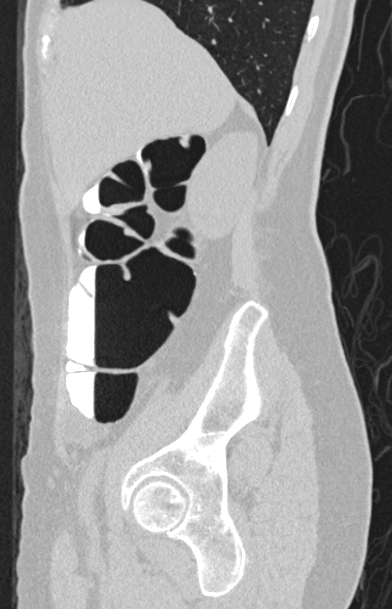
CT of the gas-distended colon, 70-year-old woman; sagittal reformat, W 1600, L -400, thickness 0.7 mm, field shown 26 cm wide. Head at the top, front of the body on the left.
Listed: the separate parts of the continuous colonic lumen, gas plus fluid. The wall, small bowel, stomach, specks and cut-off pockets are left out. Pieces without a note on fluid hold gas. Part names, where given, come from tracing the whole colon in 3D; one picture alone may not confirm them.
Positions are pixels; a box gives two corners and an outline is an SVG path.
Patient prone (lying on the front): fluid settles along the front wall.
The plane lies 7 cm right of the midline. The open lumen of the colon shows in 7 places.
Stretch from the ascending colon to the cecum at x1=66 y1=248 x2=194 y2=367: 5.8 cm wide, 25% of it is fluid, tagged (950 HU), up to 22 mm deep, fluid at x1=66 y1=266 x2=98 y2=367. Cecum at x1=66 y1=372 x2=136 y2=422: 3.1 cm wide, 40% of it is fluid, tagged (1330 HU), up to 21 mm deep, fluid at x1=66 y1=372 x2=97 y2=418. Transverse colon at outline M97 220L121 227L125 236L137 239L142 242L141 245L119 258L113 259L98 258L88 249L80 251L79 241L82 232L86 231L88 226Z: 2.3 cm wide, about 5% fluid, tagged bright, near 460 HU, up to 6 mm deep, fluid at x1=79 y1=235 x2=87 y2=251. Transverse colon at outline M128 160L136 163L141 171L144 184L142 198L140 200L115 202L108 206L101 204L100 207H85L83 204L84 194L90 188L100 184L105 177H109L122 185L126 184L113 172V168Z: 1.6 cm wide, fluid fills about 20%, tagged (940 HU), up to 13 mm deep, fluid at x1=83 y1=184 x2=102 y2=207. Transverse colon at outline M143 205H145L146 207L145 212L150 215L153 220V229L148 237L142 236L133 229L126 221L116 217L123 215L129 209L142 207Z: 1.4 cm wide. Right colic (hepatic) flexure at outline M192 136L201 137L204 151L188 178L174 185L185 187L181 206L167 211L154 197L158 188L152 185L150 179L151 160L147 158L139 161L137 152L154 141L175 137L183 148H188Z: 2.6 cm wide, under 5% fluid, tagged (530 HU), up to 5 mm deep, fluid at x1=137 y1=150 x2=143 y2=161. Ascending colon at outline M178 230H184L188 233V243L193 250L192 257H187L186 255L175 252L167 245V243L171 239L178 237L176 232Z: 1.1 cm wide.